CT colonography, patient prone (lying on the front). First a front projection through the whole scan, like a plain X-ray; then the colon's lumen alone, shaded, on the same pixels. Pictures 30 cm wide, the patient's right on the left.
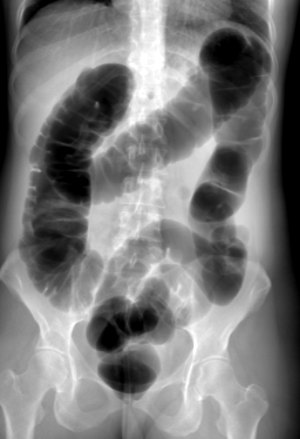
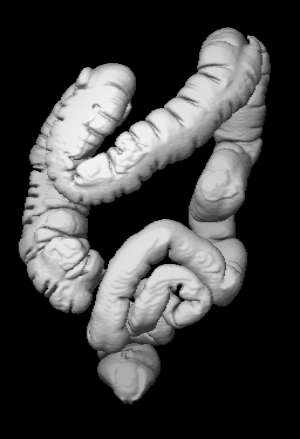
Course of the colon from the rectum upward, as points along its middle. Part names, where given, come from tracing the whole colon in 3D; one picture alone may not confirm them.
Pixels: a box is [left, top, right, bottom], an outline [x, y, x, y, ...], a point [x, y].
Rectum: [135, 395] to [133, 375] to [126, 352] to [112, 344].
Upper rectum or lowest sigmoid colon: [112, 344] to [135, 327] to [164, 326].
Sigmoid colon: [164, 326] to [144, 296] to [165, 300] to [187, 316] to [198, 291] to [165, 277] to [145, 309] to [133, 320] to [109, 313] to [103, 338] to [111, 321] to [118, 284] to [141, 251] to [175, 237] to [203, 264] to [215, 280].
Sigmoid-descending junction: [215, 280] to [224, 284] to [222, 257] to [212, 243].
Descending colon: [212, 243] to [204, 206] to [208, 207] to [216, 185] to [230, 168] to [233, 149] to [240, 116] to [242, 78] to [237, 60].
Splenic flexure: [237, 60] to [223, 52] to [227, 72].
Transverse colon: [227, 72] to [207, 103] to [181, 132] to [149, 147] to [120, 172] to [86, 190] to [66, 164] to [81, 128] to [107, 115].
Right colic (hepatic) flexure: [107, 115] to [108, 85] to [94, 102].
Ascending colon: [94, 102] to [64, 127] to [58, 162] to [58, 200] to [56, 210].
Cecum-ascending junction: [56, 210] to [49, 243].
Cecum: [49, 243] to [63, 271] to [70, 276].
Centerline length 184 cm. Lumen volume: 2,470 mL gas, 20 mL fluid. Widest in the transverse colon, 4.5 cm. Above the top of the iliac crests, the splenic flexure rises 20 cm and the hepatic flexure 16 cm.